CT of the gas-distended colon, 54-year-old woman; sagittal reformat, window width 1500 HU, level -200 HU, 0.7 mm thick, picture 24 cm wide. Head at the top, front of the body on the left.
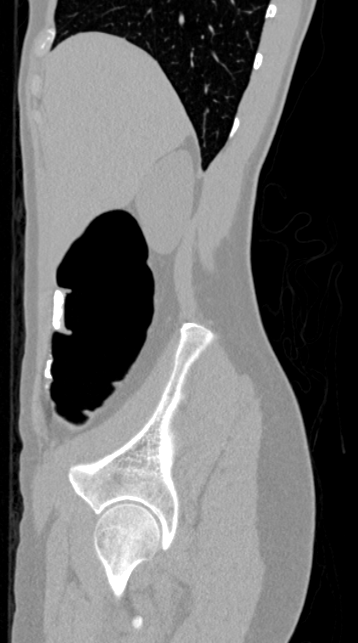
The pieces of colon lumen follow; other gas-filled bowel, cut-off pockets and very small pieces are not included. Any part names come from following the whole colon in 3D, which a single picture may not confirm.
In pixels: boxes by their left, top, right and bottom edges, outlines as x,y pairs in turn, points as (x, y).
Patient prone (face down): fluid settles along the anterior wall.
The plane lies 7 cm right of the midline. Colon lumen: one piece.
1. Stretch from the hepatic flexure to the cecum-ascending junction: (l=45, t=210, r=153, b=422); 5.5 cm wide; 5% of it is fluid, tagged (1210 HU), up to 10 mm deep, fluid at (l=52, t=291, r=66, b=328) and (l=45, t=359, r=53, b=387).